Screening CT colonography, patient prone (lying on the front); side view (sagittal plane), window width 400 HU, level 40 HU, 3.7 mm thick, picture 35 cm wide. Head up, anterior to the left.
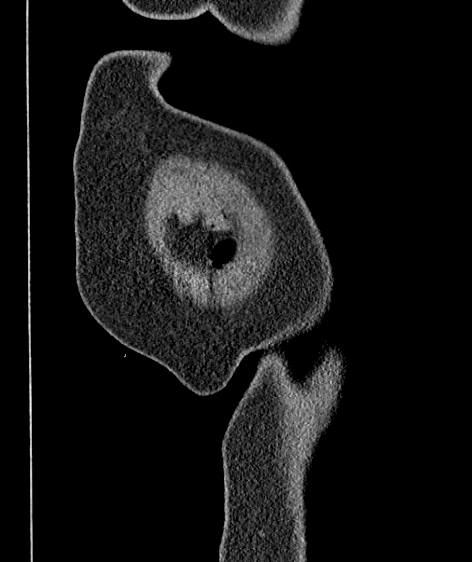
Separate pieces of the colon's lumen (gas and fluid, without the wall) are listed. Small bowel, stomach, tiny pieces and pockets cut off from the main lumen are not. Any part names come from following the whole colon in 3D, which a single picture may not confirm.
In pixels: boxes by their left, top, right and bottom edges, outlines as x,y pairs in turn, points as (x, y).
The plane lies 18 cm left of the midline. One piece of colon lumen.
1. Colon: (l=216, t=244, r=230, b=259); 0.6 cm wide; gas-filled, no fluid.